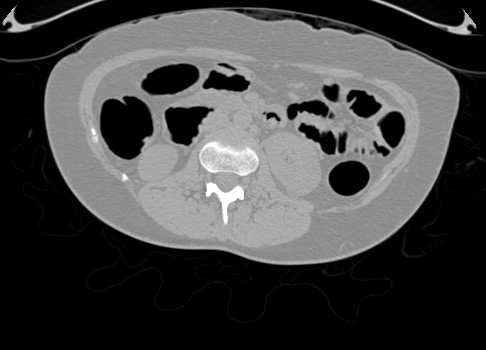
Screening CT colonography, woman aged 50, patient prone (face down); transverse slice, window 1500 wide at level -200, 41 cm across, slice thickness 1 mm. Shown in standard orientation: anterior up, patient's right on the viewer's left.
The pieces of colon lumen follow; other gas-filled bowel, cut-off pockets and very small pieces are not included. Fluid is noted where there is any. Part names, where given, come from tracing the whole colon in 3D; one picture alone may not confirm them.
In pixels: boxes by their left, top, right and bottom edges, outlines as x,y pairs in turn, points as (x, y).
Height: about 7 cm above the top of the iliac crests. Colon lumen: 3 pieces.
1. Colonic loop, on the patient's right: (l=101, t=97, r=152, b=158); 3.7 cm wide.
2. Colonic loop, on the patient's right: (l=142, t=64, r=198, b=93); 2.3 cm wide.
3. Colonic loop, on the patient's left: (l=329, t=161, r=368, b=194); 2.7 cm wide.